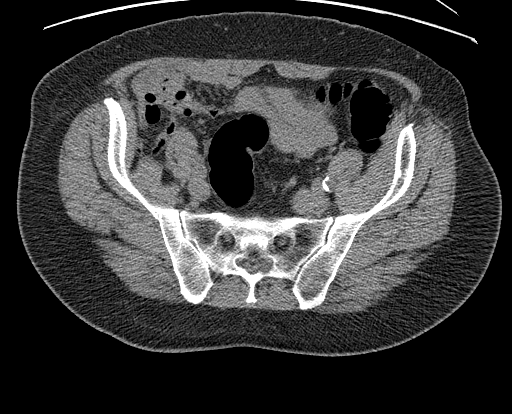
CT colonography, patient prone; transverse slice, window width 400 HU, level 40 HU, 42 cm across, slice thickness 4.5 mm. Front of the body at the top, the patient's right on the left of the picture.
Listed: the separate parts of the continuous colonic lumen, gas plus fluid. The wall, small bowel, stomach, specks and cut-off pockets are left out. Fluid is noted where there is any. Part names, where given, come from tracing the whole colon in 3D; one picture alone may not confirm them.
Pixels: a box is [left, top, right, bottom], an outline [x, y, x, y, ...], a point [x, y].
The slice lies about 7 cm below the iliac crests. The open lumen of the colon shows in 4 places.
Sigmoid colon, near the midline, at [210, 116, 266, 202]: 3.2 cm wide. Sigmoid colon, on the patient's left, at [331, 88, 339, 98]: 0.7 cm wide. Sigmoid colon, on the patient's left, at [351, 89, 390, 139]: 2.6 cm wide. Sigmoid-descending junction, on the patient's left, at [363, 142, 376, 150]: 0.6 cm wide.